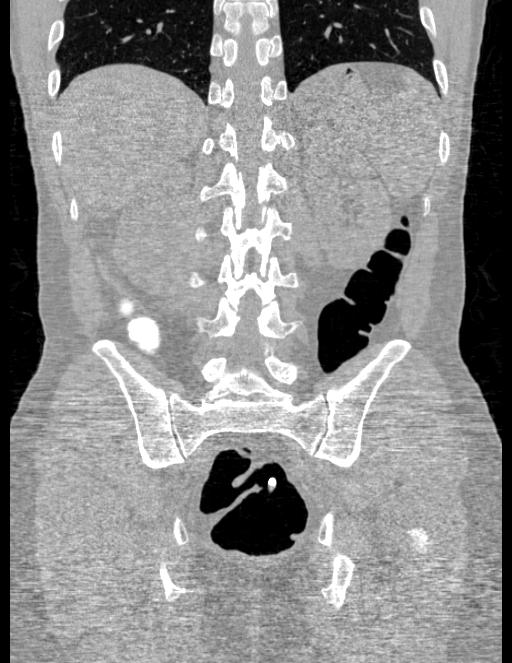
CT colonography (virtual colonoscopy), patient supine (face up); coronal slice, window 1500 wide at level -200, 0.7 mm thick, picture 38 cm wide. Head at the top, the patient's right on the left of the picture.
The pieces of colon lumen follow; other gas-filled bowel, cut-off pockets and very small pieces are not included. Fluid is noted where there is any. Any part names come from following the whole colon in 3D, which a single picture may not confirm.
Positions are pixels; a box gives two corners and an outline is an SVG path.
The open lumen of the colon shows in 5 places.
Ascending colon near the cecum, on the patient's right, at x1=121 y1=300 x2=131 y2=315: 0.8 cm wide, fluid-filled, almost no gas, tagged (550 HU). Upper cecum or lowest ascending colon, on the patient's right, at x1=128 y1=317 x2=159 y2=347: 1.9 cm wide, fluid-filled, almost no gas, contrast-tagged, about 920 HU. Rectum near the sigmoid colon, across the midline, at outline M228 450L249 460L247 469L231 481L233 488L264 465L276 463L302 499L307 513L304 527L289 534L293 541L290 546L276 553L249 554L222 547L212 539L214 526L250 494H258L263 488L255 482L227 506L209 512L201 510L203 488L214 461Z: 4.3 cm wide, gas, with bright residue at its wall. Descending colon near the sigmoid colon, on the patient's left, at outline M381 250L401 263L393 292L383 301V315L378 322L367 323L369 331L357 330L367 338L361 349L336 368L325 371L318 357L321 312L337 299L352 306L356 304L345 294V289L357 271H373L368 263Z: 2.9 cm wide. Descending colon, on the patient's left, at x1=385 y1=229 x2=409 y2=253: 1.6 cm wide.